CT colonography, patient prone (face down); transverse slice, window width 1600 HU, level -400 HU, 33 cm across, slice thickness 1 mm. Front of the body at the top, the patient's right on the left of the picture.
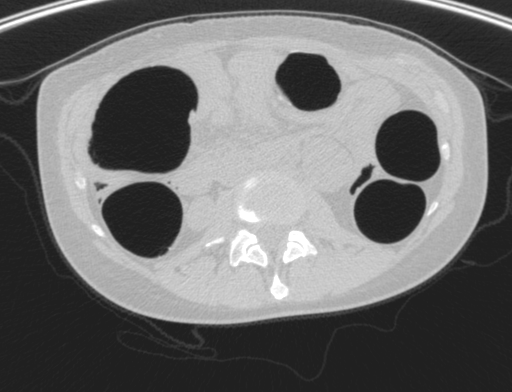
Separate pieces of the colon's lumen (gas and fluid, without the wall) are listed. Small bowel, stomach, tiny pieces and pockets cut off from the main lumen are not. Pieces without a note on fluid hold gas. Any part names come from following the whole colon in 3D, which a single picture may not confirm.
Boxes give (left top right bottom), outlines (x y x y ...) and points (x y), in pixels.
The slice lies about 8 cm above the top of the iliac crests. The open lumen of the colon shows in 5 places.
1. Cecum, on the patient's right: (89 67 196 171); 5.8 cm wide.
2. Ascending colon near the right colic (hepatic) flexure, on the patient's right: (102 183 181 256); 4.5 cm wide.
3. Transverse colon, near the midline: (276 54 339 109); 3.3 cm wide.
4. Descending colon, on the patient's left: (355 180 424 242); 3.9 cm wide.
5. Transverse colon, on the patient's left: (376 111 439 180); 3.9 cm wide.